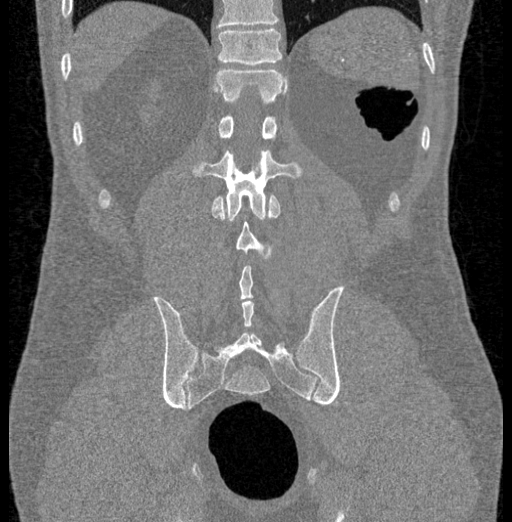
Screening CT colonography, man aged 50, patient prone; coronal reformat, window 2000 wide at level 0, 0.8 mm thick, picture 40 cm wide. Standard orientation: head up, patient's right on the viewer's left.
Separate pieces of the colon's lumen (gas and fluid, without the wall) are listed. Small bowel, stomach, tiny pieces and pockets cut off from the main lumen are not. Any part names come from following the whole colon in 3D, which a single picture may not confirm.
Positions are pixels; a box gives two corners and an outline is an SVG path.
Colon lumen: 2 pieces.
Rectum, across the midline, at x1=209 y1=401 x2=297 y2=498: 6.2 cm wide, gas only. Descending colon, on the patient's left, at x1=356 y1=87 x2=416 y2=140: 3.2 cm wide, filled with gas.